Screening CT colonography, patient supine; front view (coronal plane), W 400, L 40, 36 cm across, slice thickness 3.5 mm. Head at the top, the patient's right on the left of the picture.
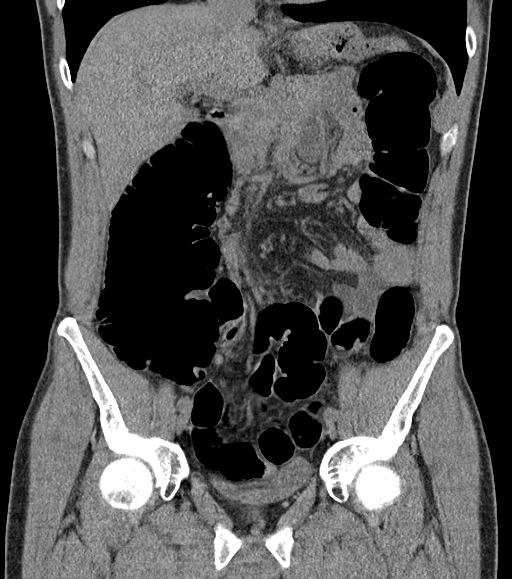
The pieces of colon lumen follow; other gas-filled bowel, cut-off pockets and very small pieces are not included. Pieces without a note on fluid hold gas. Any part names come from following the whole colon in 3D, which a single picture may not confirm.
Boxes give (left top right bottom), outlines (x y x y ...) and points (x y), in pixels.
The open lumen of the colon shows in 6 places.
1. Stretch from the ascending colon to the cecum, on the patient's right: outline (193 123 219 135 229 173 220 198 212 190 205 195 214 202 206 205 213 208 212 221 189 226 208 231 189 244 209 239 218 256 215 266 204 267 212 272 208 285 180 298 208 304 217 333 207 362 192 364 193 380 186 382 153 368 157 355 146 357 140 368 121 358 118 345 100 332 100 326 114 322 102 322 109 316 99 318 98 312 116 207 133 194 127 189 143 166 155 167 152 157 158 152 178 149 179 140 197 146 183 133); 6.0 cm wide; almost all gas.
2. Sigmoid colon, on the patient's left: outline (289 304 307 307 314 316 316 329 325 340 323 356 311 359 312 364 321 365 323 377 312 393 302 397 284 396 276 389 276 383 289 376 283 371 279 357 280 349 290 340 292 330 286 327 278 338 270 333 264 345 259 336 261 315 273 306); 2.4 cm wide.
3. Sigmoid colon, on the patient's left: outline (300 412 307 416 312 422 316 424 319 429 319 435 316 440 311 444 300 445 298 441 302 444 305 444 306 441 302 433 297 428 291 427 291 420 296 414); 1.2 cm wide.
4. Descending colon running into the left colic (splenic) flexure, on the patient's left: (360 53 435 190); 4.1 cm wide.
5. Descending colon, on the patient's left: outline (365 177 391 185 397 192 383 196 383 200 394 202 404 196 419 199 416 215 409 222 415 225 411 231 414 233 412 239 405 241 393 237 390 226 384 227 383 219 376 225 367 220 361 205 364 195 362 180); 1.9 cm wide.
6. Junction of the sigmoid and descending colon, on the patient's left: (371 288 412 360); 2.5 cm wide.